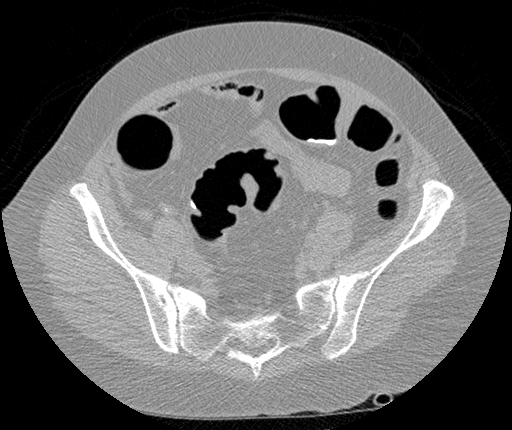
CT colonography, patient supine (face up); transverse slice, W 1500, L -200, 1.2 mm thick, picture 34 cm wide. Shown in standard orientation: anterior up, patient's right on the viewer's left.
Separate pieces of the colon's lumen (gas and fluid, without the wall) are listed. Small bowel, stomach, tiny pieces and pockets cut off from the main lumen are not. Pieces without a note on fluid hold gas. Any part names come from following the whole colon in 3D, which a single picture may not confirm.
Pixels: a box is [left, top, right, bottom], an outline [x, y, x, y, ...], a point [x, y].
Height: about 6 cm below the iliac crests. 6 separate pieces of colon lumen.
Cecum, on the patient's right, at [118, 115, 171, 168]: 3.5 cm wide. Sigmoid colon, near the midline, at outline [253, 149, 263, 149, 265, 160, 277, 161, 272, 169, 280, 179, 279, 189, 266, 209, 256, 207, 254, 203, 260, 186, 253, 175, 245, 171, 238, 179, 245, 196, 244, 204, 226, 206, 226, 210, 234, 215, 234, 222, 221, 228, 221, 234, 214, 238, 203, 237, 191, 217, 203, 215, 192, 198, 197, 181, 225, 156, 237, 152, 246, 154]: 2.6 cm wide. Sigmoid colon, on the patient's left, at [279, 86, 339, 139]: 2.6 cm wide, gas-filled; some tagged residue lies along the wall. Sigmoid colon, on the patient's left, at [348, 106, 391, 150]: 2.5 cm wide. Junction of the sigmoid and descending colon, on the patient's left, at [376, 160, 397, 185]: 1.4 cm wide. Junction of the sigmoid and descending colon, on the patient's left, at [379, 201, 395, 216]: 1.0 cm wide.
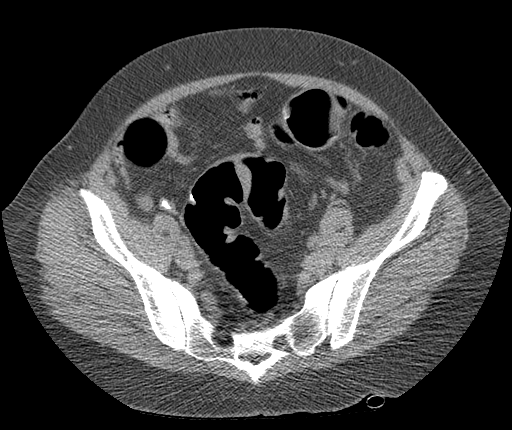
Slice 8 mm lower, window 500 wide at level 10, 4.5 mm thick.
Colon lumen: 5 pieces.
Cecum, on the patient's right, at [126, 121, 164, 162]: 2.5 cm wide. Sigmoid colon, near the midline, at outline [223, 164, 231, 166, 241, 196, 239, 200, 229, 194, 221, 197, 226, 207, 237, 210, 239, 218, 235, 226, 222, 225, 225, 237, 222, 243, 229, 246, 241, 237, 255, 247, 257, 253, 251, 260, 261, 265, 260, 270, 267, 272, 273, 281, 273, 301, 265, 305, 256, 305, 244, 295, 228, 278, 228, 272, 196, 240, 186, 222, 187, 207, 193, 209, 198, 205, 193, 196, 197, 182]: 2.3 cm wide. Sigmoid colon, near the midline, at [247, 159, 284, 225]: 1.8 cm wide. Sigmoid colon, on the patient's left, at [289, 90, 325, 145]: 2.4 cm wide. Sigmoid colon, on the patient's left, at [358, 118, 383, 145]: 1.4 cm wide.
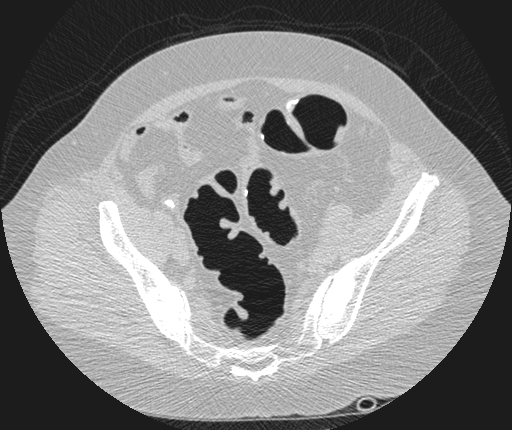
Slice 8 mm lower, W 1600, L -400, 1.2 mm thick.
The open lumen of the colon shows in 5 places.
Sigmoid colon, near the midline, at outline [206, 185, 229, 199, 237, 212, 236, 221, 224, 216, 218, 220, 219, 227, 229, 229, 226, 237, 232, 240, 241, 231, 251, 236, 261, 246, 259, 259, 266, 258, 266, 264, 272, 265, 282, 279, 282, 313, 255, 337, 241, 332, 246, 330, 241, 326, 231, 327, 225, 322, 231, 309, 240, 321, 249, 318, 248, 311, 238, 302, 244, 295, 220, 281, 219, 269, 205, 266, 204, 256, 198, 253, 199, 247, 184, 218, 190, 199, 197, 199, 198, 190]: 2.8 cm wide. Sigmoid colon, near the midline, at [215, 171, 236, 192]: 1.1 cm wide. Sigmoid colon, near the midline, at outline [260, 169, 270, 174, 267, 181, 270, 186, 268, 193, 275, 197, 280, 190, 283, 192, 277, 206, 281, 211, 288, 209, 288, 214, 295, 226, 296, 231, 284, 244, 276, 242, 268, 230, 263, 231, 258, 226, 255, 217, 249, 213, 247, 187, 253, 172]: 1.8 cm wide. Sigmoid colon, near the midline, at outline [273, 110, 278, 111, 282, 115, 286, 125, 307, 148, 306, 150, 297, 152, 279, 150, 265, 141, 265, 135, 262, 132, 262, 129, 267, 115]: 1.8 cm wide. Sigmoid colon, on the patient's left, at [293, 95, 345, 148]: 2.7 cm wide, gas-filled; some tagged residue lies along the wall.